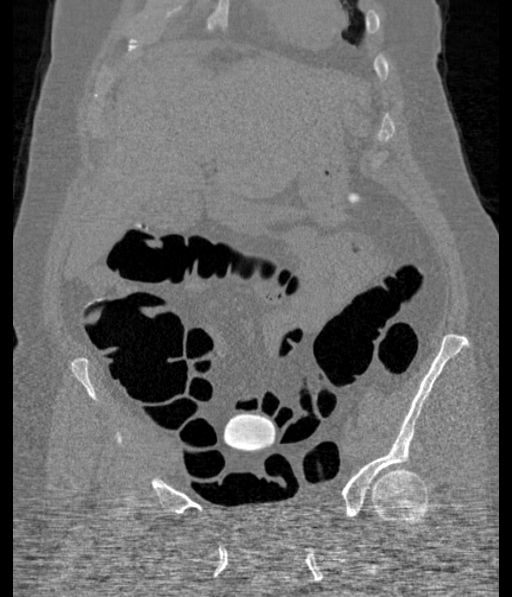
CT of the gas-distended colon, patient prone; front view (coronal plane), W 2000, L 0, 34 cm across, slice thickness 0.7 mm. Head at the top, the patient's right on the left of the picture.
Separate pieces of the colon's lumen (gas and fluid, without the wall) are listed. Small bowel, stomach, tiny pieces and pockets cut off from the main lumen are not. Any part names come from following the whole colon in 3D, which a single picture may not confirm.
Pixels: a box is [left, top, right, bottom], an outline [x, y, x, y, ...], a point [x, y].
Colon lumen: 8 pieces.
1. Cecum, on the patient's right: [86, 293, 186, 401]; 3.5 cm wide; no fluid.
2. Transverse colon, on the patient's right: outline [130, 230, 152, 236, 142, 240, 153, 249, 161, 249, 164, 245, 161, 237, 168, 235, 181, 236, 186, 247, 194, 236, 214, 246, 223, 244, 240, 256, 240, 263, 245, 260, 247, 265, 251, 261, 251, 271, 245, 277, 240, 263, 232, 270, 230, 261, 223, 276, 213, 272, 202, 277, 196, 258, 190, 272, 187, 266, 179, 281, 168, 277, 159, 281, 123, 277, 107, 260, 111, 250]; 2.5 cm wide; filled with gas.
3. Sigmoid colon, near the midline: [224, 414, 273, 450]; 2.5 cm wide; filled with fluid, contrast-tagged, about 830 HU.
4. Transverse colon, near the midline: [262, 263, 273, 276]; 0.6 cm wide; filled with gas.
5. Transverse colon, near the midline: [286, 278, 296, 293]; 0.5 cm wide; filled with gas.
6. Sigmoid colon, on the patient's left: [304, 442, 339, 482]; 1.4 cm wide; gas-filled, no fluid.
7. Transverse colon, on the patient's left: outline [408, 266, 420, 275, 419, 286, 376, 329, 379, 334, 371, 339, 371, 359, 363, 372, 352, 374, 351, 382, 334, 384, 314, 354, 315, 339, 357, 296, 375, 287, 388, 291, 385, 279, 397, 279, 396, 273]; 3.8 cm wide; gas-filled, no fluid.
8. Sigmoid-descending junction, on the patient's left: [379, 323, 417, 373]; 2.3 cm wide; filled with gas.